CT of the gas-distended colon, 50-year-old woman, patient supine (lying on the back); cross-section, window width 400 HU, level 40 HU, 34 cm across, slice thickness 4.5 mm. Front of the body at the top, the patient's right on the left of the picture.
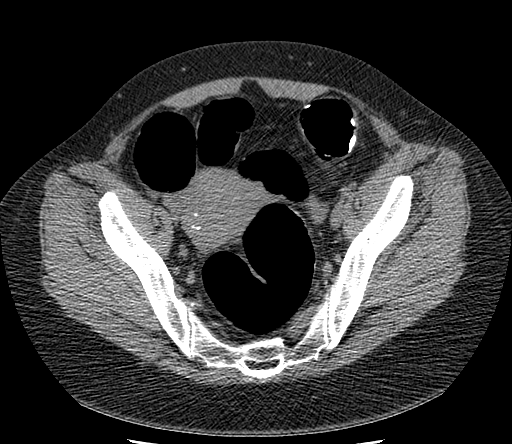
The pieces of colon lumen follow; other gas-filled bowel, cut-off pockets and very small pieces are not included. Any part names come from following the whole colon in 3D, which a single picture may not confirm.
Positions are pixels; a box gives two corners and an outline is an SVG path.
Level: about 8 cm below the top of the iliac crests. Colon lumen: 5 pieces.
Cecum, on the patient's right, at x1=137 y1=113 x2=193 y2=188: 3.7 cm wide, no fluid. Sigmoid colon, near the midline, at x1=199 y1=100 x2=251 y2=164: 2.2 cm wide, filled with gas. Sigmoid colon near the rectum, across the midline, at outline M274 205L290 211L309 240L313 255L309 286L284 319L265 330L246 329L219 309L207 290L204 268L215 255L229 253L246 266L253 278L268 287L270 283L249 258L245 236L259 214Z: 4.1 cm wide, filled with gas. Sigmoid colon, near the midline, at outline M270 153L286 156L291 161L299 172L303 183L301 193L290 195L282 191L271 190L260 176L247 172L246 165L253 158Z: 2.2 cm wide, filled with gas. Sigmoid colon, on the patient's left, at x1=304 y1=101 x2=352 y2=155: 3.0 cm wide, gas, with bright residue at its wall.
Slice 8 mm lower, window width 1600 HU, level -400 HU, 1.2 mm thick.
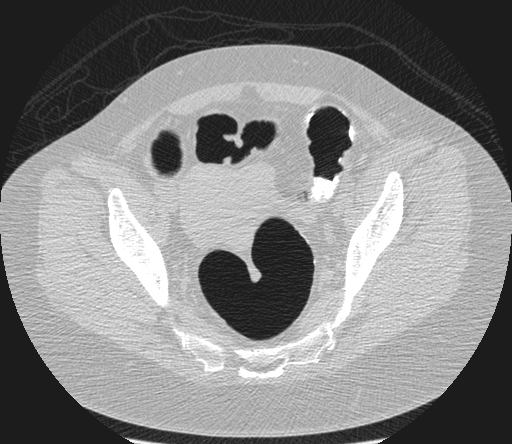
4 separate pieces of colon lumen.
Cecum, on the patient's right, at x1=152 y1=132 x2=180 y2=172: 1.8 cm wide, gas-filled, no fluid. Sigmoid colon, near the midline, at outline M215 114L226 115L235 121L236 131L223 133L222 138L227 142H233L238 149L244 144L241 137L244 128L254 121L271 123L274 130L272 139L264 147L254 145L249 149V153L235 162H232L231 155L223 157L221 162L202 161L196 153L198 121L202 117Z: 2.0 cm wide, filled with gas. Sigmoid colon near the rectum, across the midline, at outline M269 219L285 221L310 248L312 279L298 315L278 333L255 339L236 330L210 304L202 290L199 269L210 253L229 252L244 263L249 280L258 282L263 275L253 261L252 247L258 229Z: 3.7 cm wide, filled with gas. Sigmoid colon, on the patient's left, at outline M328 107L336 109L347 119L348 128L344 132L350 145L336 160L341 167L340 176L326 201V206L321 208L317 206L314 197L313 178L316 164L309 149L312 140L307 131L311 118L321 109Z: 2.4 cm wide, about 20% fluid, tagged (980 HU), up to 25 mm deep, fluid at x1=313 y1=172 x2=340 y2=208.
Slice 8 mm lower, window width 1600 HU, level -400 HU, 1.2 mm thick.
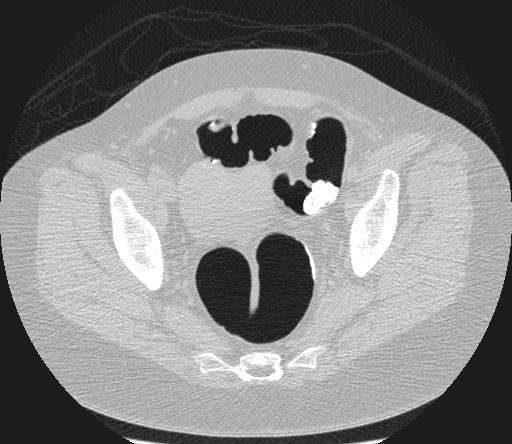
3 separate pieces of colon lumen.
Rectosigmoid region, across the midline, at x1=196 y1=234 x2=313 y2=342: 3.6 cm wide, gas-filled; some tagged residue lies along the wall. Sigmoid colon, near the midline, at outline M257 115L276 116L291 131L290 141L285 145L278 144L275 150L271 146L266 159L255 158L251 148L247 151V160L243 165L225 166L220 158L206 154L201 148L197 131L201 126L209 122L206 127L213 133L229 126L230 140L236 144L239 140L237 125L240 120Z: 2.3 cm wide, gas-filled, no fluid. Sigmoid colon, on the patient's left, at outline M327 118L340 123L345 137L337 195L314 214L307 213L303 206V213H299L286 205L276 193L275 180L284 175L290 186L301 181L312 190V180L307 177L306 169L314 159L310 156L307 141L315 134L318 122Z: 2.4 cm wide, about 20% fluid, contrast-tagged, about 1420 HU, up to 24 mm deep, fluid at x1=303 y1=179 x2=337 y2=214.